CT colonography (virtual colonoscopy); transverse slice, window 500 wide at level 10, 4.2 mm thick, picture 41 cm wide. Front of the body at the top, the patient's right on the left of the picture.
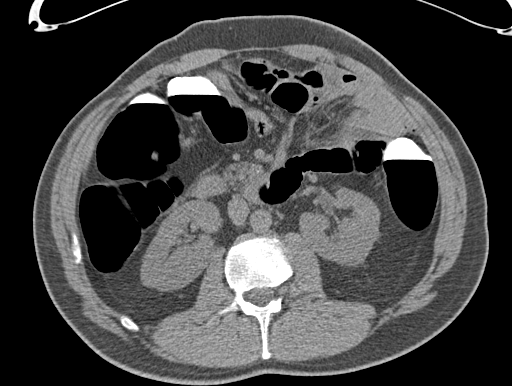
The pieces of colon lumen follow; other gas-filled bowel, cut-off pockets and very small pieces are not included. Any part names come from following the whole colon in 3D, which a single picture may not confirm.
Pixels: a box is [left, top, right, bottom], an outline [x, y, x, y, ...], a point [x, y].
Patient prone (face down): fluid settles along the anterior wall.
The slice lies about 7 cm above the iliac crests. The open lumen of the colon shows in 6 places.
Ascending colon near the hepatic flexure, on the patient's right, at outline [96, 186, 107, 190, 138, 229, 136, 242, 128, 252, 98, 265, 105, 270, 98, 268, 92, 261, 81, 219, 82, 196, 87, 189]: 3.8 cm wide, filled with gas. Transverse colon, on the patient's right, at [97, 93, 177, 177]: 4.0 cm wide, fluid fills about 5%, tagged bright, near 450 HU, up to 11 mm deep, fluid at [129, 93, 163, 106]. Hepatic flexure, on the patient's right, at outline [139, 184, 150, 196, 158, 211, 152, 219, 145, 224, 139, 218, 123, 190, 124, 188, 137, 186]: 1.7 cm wide, gas only. Hepatic flexure, on the patient's right, at outline [163, 183, 172, 195, 172, 200, 164, 208, 161, 207, 150, 189, 151, 186]: 1.3 cm wide, no fluid. Transverse colon, on the patient's right, at outline [180, 76, 198, 76, 213, 83, 222, 93, 230, 112, 235, 110, 243, 114, 245, 134, 240, 139, 220, 141, 200, 107, 196, 110, 180, 110, 167, 94, 169, 81]: 2.7 cm wide, about 35% fluid, contrast-tagged, about 760 HU, up to 18 mm deep, fluid at [167, 76, 223, 98]. Descending colon, on the patient's left, at [384, 138, 436, 228]: 3.8 cm wide, about 25% fluid, contrast-tagged, about 530 HU, up to 20 mm deep, fluid at [384, 138, 431, 162].